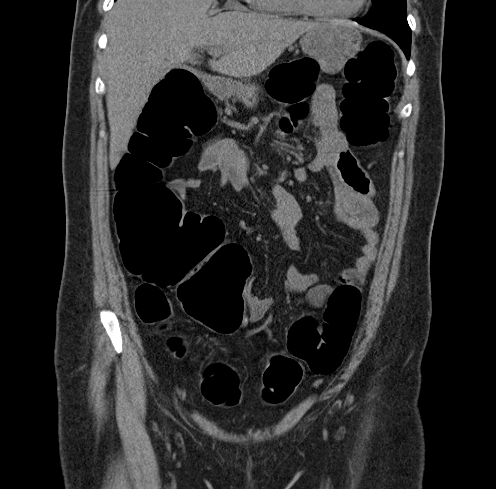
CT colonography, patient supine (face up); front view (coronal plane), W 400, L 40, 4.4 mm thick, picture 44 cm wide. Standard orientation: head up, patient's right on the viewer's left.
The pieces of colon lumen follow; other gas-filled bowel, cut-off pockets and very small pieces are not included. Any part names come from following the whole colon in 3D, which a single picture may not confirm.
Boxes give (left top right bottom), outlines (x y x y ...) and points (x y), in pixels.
Colon lumen: 11 pieces.
Ascending colon near the cecum, on the patient's right, at outline (155 185 167 189 179 202 178 229 183 228 188 213 197 216 200 225 205 219 216 219 223 229 217 245 179 279 165 285 145 278 152 267 149 264 137 272 127 267 114 210 120 191): 5.3 cm wide, no fluid. Ascending colon, on the patient's right, at (116 155 159 186): 2.3 cm wide, gas only. Right colic (hepatic) flexure running into the ascending colon, on the patient's right, at outline (174 70 186 71 196 78 202 94 214 109 215 118 209 128 199 134 187 123 183 124 181 128 187 132 184 139 188 144 160 166 135 154 129 146 135 133 155 140 138 128 139 118 154 87 163 80 176 82 169 77): 4.0 cm wide, no fluid. Sigmoid colon, on the patient's right, at (136 285 165 320): 2.4 cm wide, gas only. Cecum, on the patient's right, at outline (229 245 237 246 245 253 250 269 239 294 242 301 239 323 233 330 221 331 189 313 178 290 219 250): 4.7 cm wide, filled with gas. Sigmoid colon, on the patient's right, at outline (215 367 228 370 235 376 236 379 236 385 227 390 224 393 221 401 218 402 214 402 209 399 202 391 204 382 211 381 219 372 218 369 208 372): 1.8 cm wide, no fluid. Sigmoid colon, near the midline, at (264 358 301 400): 2.7 cm wide, filled with gas. Transverse colon, on the patient's left, at (267 62 314 102): 2.4 cm wide, gas-filled, no fluid. Sigmoid colon near the descending colon, on the patient's left, at outline (344 287 356 290 358 296 357 313 348 344 332 371 314 371 308 361 288 348 290 330 298 321 311 321 317 333 314 349 317 352 323 345 329 347 330 344 324 339 325 325 334 325 325 319 325 315 330 307 330 299 337 290): 2.5 cm wide, gas only. Transverse colon, on the patient's left, at (305 59 316 72): 0.5 cm wide, gas-filled, no fluid. Descending colon running into the splenic flexure, on the patient's left, at (341 42 394 145): 3.5 cm wide, gas-filled, no fluid.